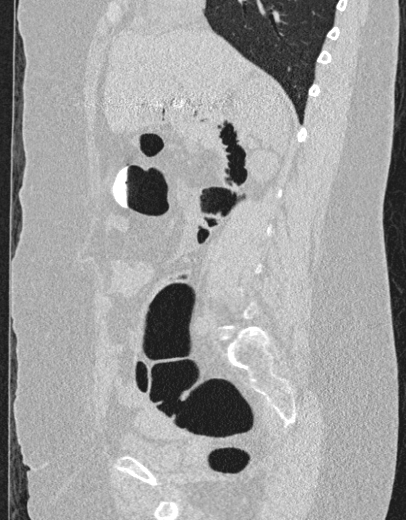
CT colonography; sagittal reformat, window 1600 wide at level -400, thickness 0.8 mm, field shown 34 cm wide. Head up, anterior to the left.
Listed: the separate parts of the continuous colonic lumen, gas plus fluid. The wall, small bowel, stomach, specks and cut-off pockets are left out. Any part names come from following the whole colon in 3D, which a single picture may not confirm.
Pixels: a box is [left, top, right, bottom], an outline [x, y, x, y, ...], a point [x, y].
Patient prone (face down): fluid settles along the front wall.
The plane lies 3 cm right of the midline. Colon lumen: 5 pieces.
1. Colonic loop: [112, 166, 168, 214]; 3.4 cm wide; about 25% fluid, contrast-tagged, about 900 HU, up to 16 mm deep, fluid at [112, 167, 130, 207].
2. Colonic loop: [136, 362, 147, 391]; 0.8 cm wide; gas-filled, no fluid.
3. Colonic loop: [144, 283, 194, 359]; 3.6 cm wide; gas only.
4. Colonic loop: outline [183, 360, 192, 361, 197, 377, 177, 399, 185, 401, 210, 379, 225, 380, 250, 408, 249, 429, 223, 437, 197, 434, 177, 425, 174, 412, 169, 416, 157, 406, 164, 401, 154, 402, 150, 398, 153, 367]; 4.6 cm wide; gas-filled, no fluid.
5. Colonic loop: [209, 448, 248, 472]; 1.9 cm wide; filled with gas.